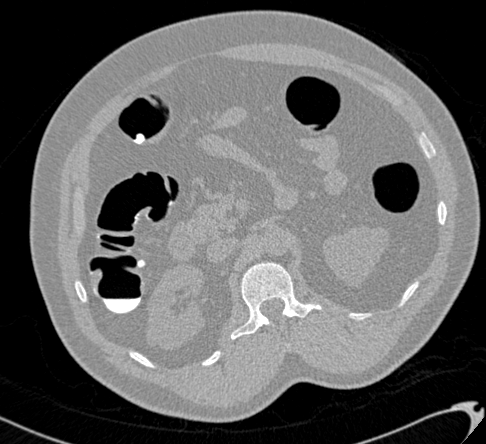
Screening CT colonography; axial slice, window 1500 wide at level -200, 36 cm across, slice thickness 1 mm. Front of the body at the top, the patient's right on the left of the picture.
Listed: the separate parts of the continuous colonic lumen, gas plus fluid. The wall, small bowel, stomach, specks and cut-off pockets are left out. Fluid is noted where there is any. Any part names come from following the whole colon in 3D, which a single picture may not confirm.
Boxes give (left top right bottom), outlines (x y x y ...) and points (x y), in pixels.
Position: supine (face up), as the fluid layers on the back side.
Level: about 11 cm above the top of the iliac crests. The open lumen of the colon shows in 6 places.
1. Hepatic flexure, on the patient's right: (91 256 139 312); 2.9 cm wide; 20% of it is fluid, contrast-tagged, about 940 HU, up to 13 mm deep, fluid at (103 296 139 312).
2. Transverse colon running into the hepatic flexure, on the patient's right: outline (148 172 161 177 169 196 172 191 168 177 177 185 176 194 167 201 164 214 154 220 149 216 153 207 146 205 135 213 129 230 99 226 98 218 110 191 134 175 139 173 146 176); 2.5 cm wide; gas-filled; some tagged residue lies along the wall.
3. Hepatic flexure, on the patient's right: (101 235 133 245); 0.7 cm wide.
4. Transverse colon, on the patient's right: outline (141 98 156 109 161 107 166 109 167 112 164 111 162 113 165 118 162 127 149 136 149 140 139 144 133 141 133 138 122 129 119 124 119 118 126 108 135 100); 2.7 cm wide; 10% of it is fluid, contrast-tagged, about 850 HU, up to 9 mm deep, fluid at (133 133 149 144).
5. Transverse colon, on the patient's left: (286 77 339 129); 3.4 cm wide.
6. Descending colon, on the patient's left: (373 163 418 211); 3.2 cm wide.